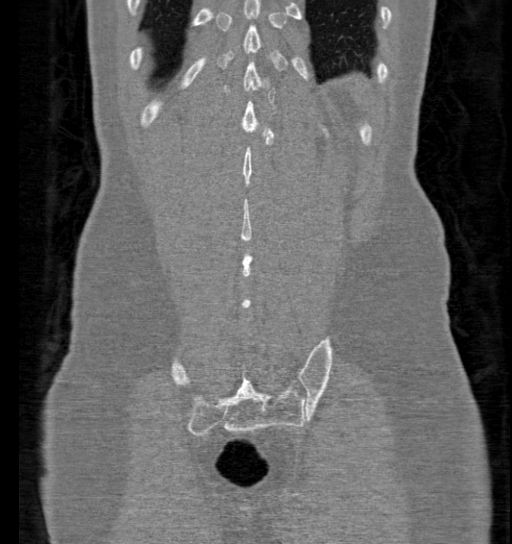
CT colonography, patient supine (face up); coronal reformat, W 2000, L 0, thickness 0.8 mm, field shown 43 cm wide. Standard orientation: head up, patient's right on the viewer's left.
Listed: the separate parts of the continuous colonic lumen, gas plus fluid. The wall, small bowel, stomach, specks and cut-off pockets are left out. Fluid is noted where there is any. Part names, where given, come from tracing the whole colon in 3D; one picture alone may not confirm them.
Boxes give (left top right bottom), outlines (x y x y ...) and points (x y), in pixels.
Colon lumen: one piece.
1. Rectum near the sigmoid colon, near the midline: (216 441 267 485); 3.0 cm wide.